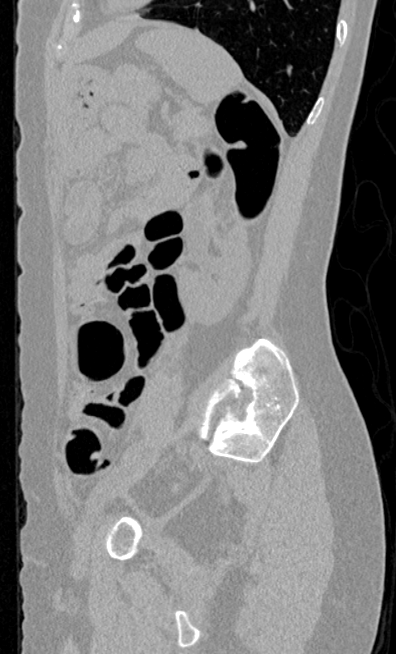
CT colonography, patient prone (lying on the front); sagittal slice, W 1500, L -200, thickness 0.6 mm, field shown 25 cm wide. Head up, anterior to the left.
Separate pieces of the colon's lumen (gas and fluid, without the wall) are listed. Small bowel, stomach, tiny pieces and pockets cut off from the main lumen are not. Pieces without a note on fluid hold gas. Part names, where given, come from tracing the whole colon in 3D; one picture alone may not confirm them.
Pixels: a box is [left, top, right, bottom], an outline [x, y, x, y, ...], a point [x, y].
The plane lies 7 cm left of the midline. The open lumen of the colon shows in 4 places.
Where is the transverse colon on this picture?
[72, 321, 123, 379], 2.8 cm wide, almost all gas; [205, 155, 221, 174], 0.9 cm wide.
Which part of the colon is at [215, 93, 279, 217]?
Descending colon, 2.6 cm wide.
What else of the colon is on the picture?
Sigmoid colon, [66, 430, 99, 473], 1.5 cm wide.